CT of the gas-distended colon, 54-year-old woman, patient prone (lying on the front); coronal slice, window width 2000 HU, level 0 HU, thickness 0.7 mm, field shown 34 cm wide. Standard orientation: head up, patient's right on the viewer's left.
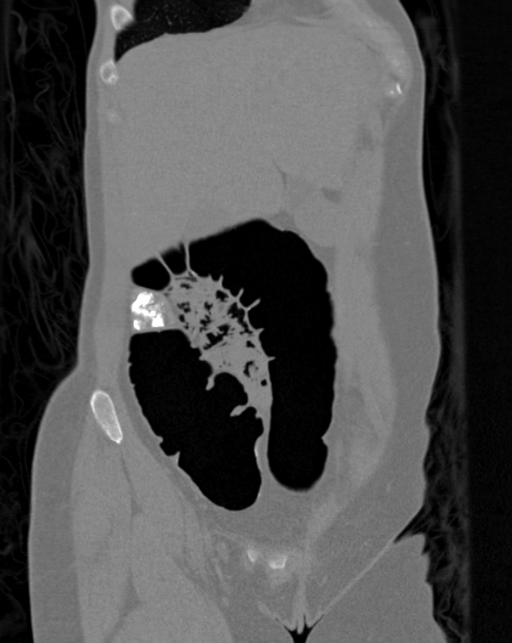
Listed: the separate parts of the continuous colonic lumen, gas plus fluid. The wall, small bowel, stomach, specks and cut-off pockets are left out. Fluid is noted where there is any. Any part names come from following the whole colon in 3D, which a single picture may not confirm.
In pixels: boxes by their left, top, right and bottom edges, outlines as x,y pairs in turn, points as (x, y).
Colon lumen: 5 pieces.
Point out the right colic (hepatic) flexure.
Right colic (hepatic) flexure running into the ascending colon, on the patient's right, (l=133, t=260, r=169, b=290), 1.7 cm wide; on the patient's right, outline (181,246,184,252,185,268,180,272,174,272,165,262,163,256,171,252,172,250,176,250,177,252,179,252), 1.2 cm wide.
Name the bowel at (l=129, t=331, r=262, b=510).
Cecum near the ascending colon, 4.8 cm wide.
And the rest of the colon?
Ascending colon near the cecum, on the patient's right, (l=130, t=291, r=168, b=328), 2.2 cm wide, fluid-filled, almost no gas, tagged (840 HU).
Transverse colon near the right colic (hepatic) flexure, across the midline, outline (256,220,302,239,326,276,332,321,329,337,335,350,333,394,330,421,320,436,326,447,323,467,307,488,295,489,281,483,269,463,273,404,269,361,276,357,268,355,262,347,260,334,264,328,254,327,248,314,261,299,244,305,240,300,243,287,234,296,223,286,222,274,215,280,209,272,199,275,190,265,190,244), 4.7 cm wide.